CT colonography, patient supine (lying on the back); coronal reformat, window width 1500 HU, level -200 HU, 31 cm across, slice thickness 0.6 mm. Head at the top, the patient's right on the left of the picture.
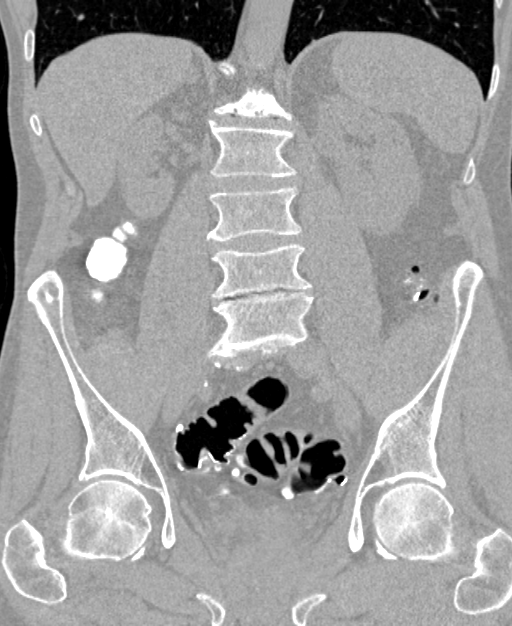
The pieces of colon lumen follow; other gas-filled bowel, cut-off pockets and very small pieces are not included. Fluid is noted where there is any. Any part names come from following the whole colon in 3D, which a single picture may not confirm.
Positions are pixels; a box gives two corners and an outline is an SVG path.
7 separate pieces of colon lumen.
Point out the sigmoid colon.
Near the midline, outline M230 396L241 406H245L244 410L247 413H251V423L244 422L242 425L245 432L238 437L227 439L231 447L222 454L225 460H216L205 445L199 449L196 466L187 465L177 450L179 433L189 431L190 424H195L199 418H203L211 428H216L217 421L208 411L214 406H219L221 401Z, 1.8 cm wide, gas, with bright residue at its wall; near the midline, outline M254 439L258 441L264 453L272 462V465L276 472L275 476L264 475L251 465L247 453V446Z, 1.1 cm wide; near the midline, x1=248 y1=378 x2=285 y2=409, 1.7 cm wide; near the midline, x1=265 y1=433 x2=284 y2=463, 0.6 cm wide; on the patient's left, x1=286 y1=433 x2=298 y2=457, 0.5 cm wide; on the patient's left, outline M325 441H335L338 444L339 447L334 448L331 453L335 458L341 456L344 461L343 466L339 471L328 473L320 485L308 486L302 481L300 471L306 476H310L312 464L310 461L301 460L302 454L306 449L313 448L316 444L324 443Z, 1.4 cm wide, gas-filled; some tagged residue lies along the wall.
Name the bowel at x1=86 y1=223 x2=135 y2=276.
Ascending colon, 2.1 cm wide, filled with fluid, tagged (1420 HU).